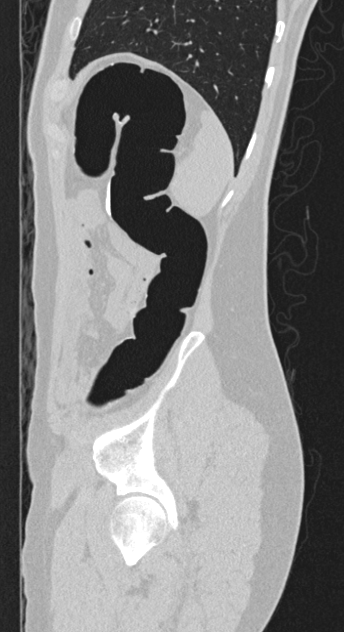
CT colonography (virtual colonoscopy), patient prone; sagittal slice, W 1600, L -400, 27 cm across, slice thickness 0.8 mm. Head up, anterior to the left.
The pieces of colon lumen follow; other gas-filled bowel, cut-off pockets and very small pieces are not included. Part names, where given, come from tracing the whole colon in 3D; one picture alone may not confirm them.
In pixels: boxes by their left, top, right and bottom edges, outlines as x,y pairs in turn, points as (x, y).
The plane lies 9 cm left of the midline. Colon lumen: one piece.
1. Stretch from the sigmoid-descending junction to the left colic (splenic) flexure: outline (122,62,142,74,148,69,167,76,182,94,180,133,172,149,159,149,172,155,172,175,162,190,142,198,165,195,166,213,177,207,198,221,206,250,194,301,178,309,183,324,159,366,140,384,97,405,88,400,95,381,114,349,136,338,134,319,147,306,149,285,167,256,134,241,106,209,130,115,120,120,112,113,114,139,107,167,98,175,87,174,75,156,84,88); 4.4 cm wide; under 5% fluid, tagged (880 HU), up to 5 mm deep, fluid at (l=106, t=186, r=111, b=212).